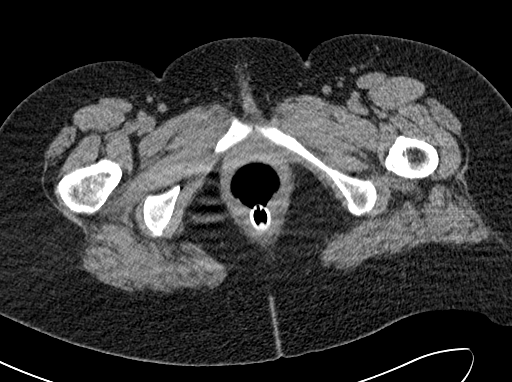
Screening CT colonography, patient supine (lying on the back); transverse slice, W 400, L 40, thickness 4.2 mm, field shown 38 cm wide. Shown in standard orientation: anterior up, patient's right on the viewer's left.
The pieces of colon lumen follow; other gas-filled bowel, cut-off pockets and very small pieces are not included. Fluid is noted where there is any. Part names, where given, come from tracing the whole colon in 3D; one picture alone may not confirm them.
Pixels: a box is [left, top, right, bottom], an outline [x, y, x, y, ...], a point [x, y].
Height: about 19 cm below the top of the iliac crests. One piece of colon lumen.
1. Rectum, near the midline: [234, 167, 275, 206]; 2.5 cm wide.
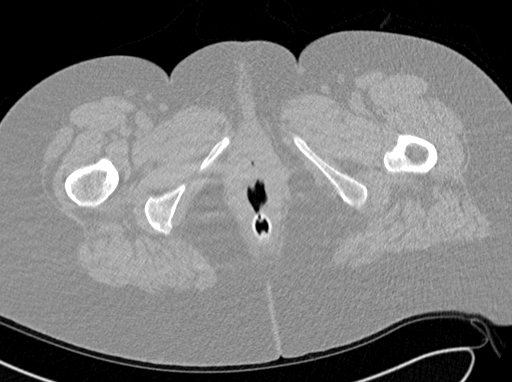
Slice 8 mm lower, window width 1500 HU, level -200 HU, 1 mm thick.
Colon lumen: 2 pieces.
1. Rectum, near the midline: outline [257, 182, 261, 186, 263, 185, 264, 200, 259, 203, 258, 209, 256, 211, 249, 199, 248, 190, 249, 189, 252, 193, 254, 192, 256, 189]; 0.9 cm wide.
2. Colonic loop, near the midline: [256, 220, 267, 232]; 0.5 cm wide; gas, with bright residue at its wall.
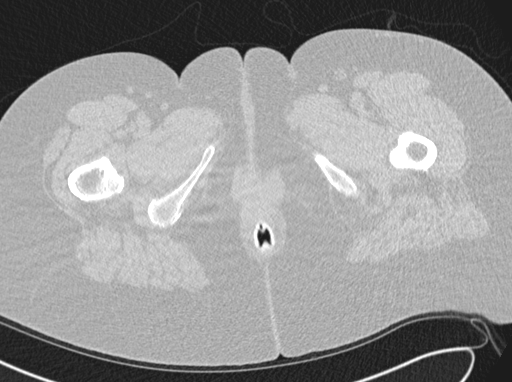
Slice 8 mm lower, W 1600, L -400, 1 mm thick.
One piece of colon lumen.
1. Colonic loop, near the midline: [258, 230, 269, 244]; 0.5 cm wide; gas, with bright residue at its wall.